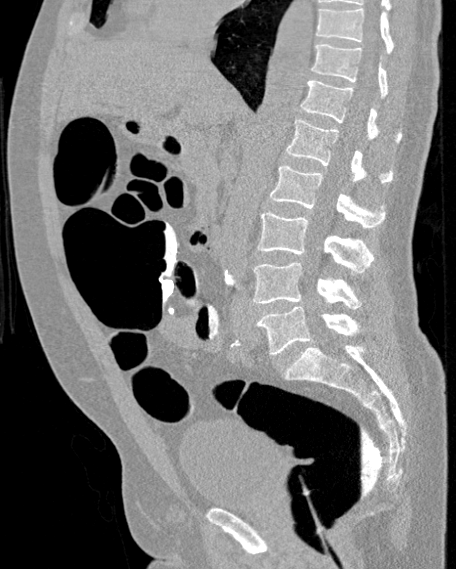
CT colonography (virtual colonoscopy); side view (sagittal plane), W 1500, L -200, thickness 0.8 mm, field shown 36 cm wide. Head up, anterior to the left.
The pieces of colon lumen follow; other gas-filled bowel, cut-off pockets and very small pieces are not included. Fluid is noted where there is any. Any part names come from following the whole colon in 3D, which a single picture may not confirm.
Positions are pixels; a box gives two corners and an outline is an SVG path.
The fluid lies against the back wall of the bowel, so the patient is supine (face up).
The plane lies in the midline. The open lumen of the colon shows in 6 places.
| Part | Place | Width | Content |
| --- | --- | --- | --- |
| colonic loop | x1=54 y1=118 x2=115 y2=205 | 4.3 cm | gas |
| colonic loop | x1=63 y1=208 x2=177 y2=330 | 7.3 cm | fluid fills about 10%, contrast-tagged, about 940 HU, fluid at x1=158 y1=222 x2=177 y2=313 |
| colonic loop | x1=110 y1=333 x2=146 y2=369 | 2.5 cm | gas |
| colonic loop | x1=133 y1=367 x2=187 y2=422 | 3.2 cm | gas |
| colonic loop | outline M237 380L244 382V385L233 406L231 408H227L216 398L214 392L217 386L225 382Z | 1.7 cm | gas |
| colonic loop | outline M252 383L278 388L340 412L365 431L381 457L372 488L366 495H359L329 527L318 516L310 496L312 490L303 476L297 475L300 493L314 524L313 535L318 537L322 552L295 530L297 522L288 484L293 468L309 466L315 458L296 456L292 445L280 444L265 431L246 423L238 413V405Z | 5.1 cm | 10% of it is fluid, tagged bright, near 620 HU, up to 18 mm deep, fluid at x1=359 y1=429 x2=381 y2=495 |